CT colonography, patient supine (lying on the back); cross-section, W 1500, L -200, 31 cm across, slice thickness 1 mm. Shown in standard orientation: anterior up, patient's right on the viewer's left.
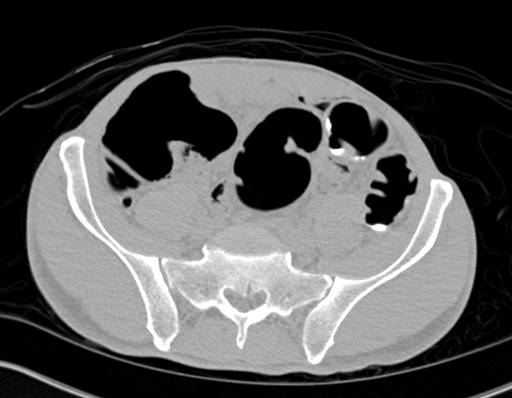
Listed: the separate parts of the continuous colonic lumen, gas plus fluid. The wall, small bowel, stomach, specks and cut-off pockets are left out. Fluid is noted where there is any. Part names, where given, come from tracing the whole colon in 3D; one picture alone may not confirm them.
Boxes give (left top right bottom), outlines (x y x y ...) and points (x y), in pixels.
Level: about 5 cm below the top of the iliac crests. The open lumen of the colon shows in 5 places.
Cecum, on the patient's right, at outline (171 71 185 74 194 97 203 106 230 118 236 134 227 148 210 159 192 149 192 143 168 140 170 169 150 180 113 152 103 137 110 120 139 85 152 76): 4.0 cm wide. Cecum-ascending junction, on the patient's right, at outline (107 160 115 164 134 179 137 182 136 186 126 185 124 188 115 187 111 183 109 176 109 174 114 175 115 172): 1.0 cm wide. Sigmoid colon, near the midline, at (234 108 320 209): 3.5 cm wide. Sigmoid colon, on the patient's left, at (330 103 386 154): 2.2 cm wide, fluid fills about 5%, tagged (830 HU), up to 5 mm deep, fluid at (330 147 344 154). Junction of the sigmoid and descending colon, on the patient's left, at outline (398 155 404 158 404 166 409 170 408 182 411 183 416 178 414 190 404 196 401 207 392 216 390 222 370 223 366 220 366 216 372 212 366 203 367 197 372 194 384 198 387 195 381 189 371 186 373 182 388 183 385 174 377 168 378 162 381 159): 1.4 cm wide, gas, with bright residue at its wall.
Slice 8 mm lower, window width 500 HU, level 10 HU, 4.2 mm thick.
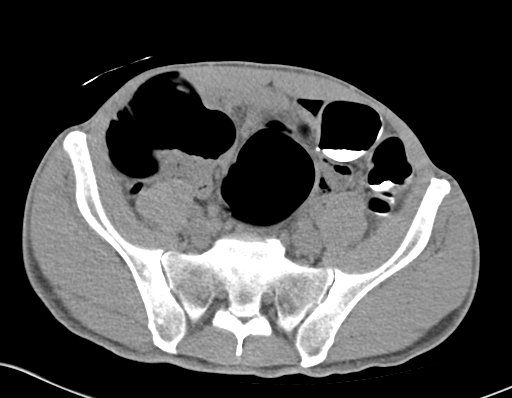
Colon lumen: 5 pieces.
Cecum near the ascending colon, on the patient's right, at outline (123 117 126 119 125 123 133 128 132 130 152 162 153 169 145 174 129 174 122 170 113 159 107 138 108 132 111 123 114 122 120 125): 2.0 cm wide. Cecum, on the patient's right, at outline (162 75 165 75 151 82 169 83 173 94 197 101 206 110 220 113 230 122 233 129 232 141 215 157 190 153 177 146 165 146 149 128 146 121 143 88 151 80): 3.1 cm wide. Sigmoid colon, near the midline, at (223 130 313 222): 4.7 cm wide. Sigmoid colon, on the patient's left, at (320 103 380 160): 3.2 cm wide, 15% of it is fluid, tagged bright, near 1310 HU, up to 8 mm deep, fluid at (320 148 364 160). Sigmoid colon near the descending colon, on the patient's left, at (369 138 410 183): 1.8 cm wide, gas, with bright residue at its wall.
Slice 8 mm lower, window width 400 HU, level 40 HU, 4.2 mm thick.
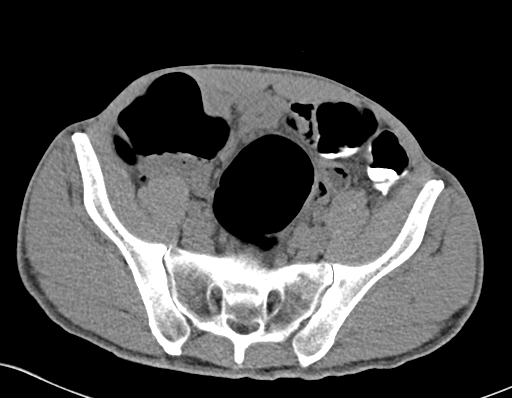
Colon lumen: 5 pieces.
Cecum, on the patient's right, at outline (171 74 190 78 198 90 202 114 223 125 224 138 210 157 178 148 140 152 119 121 132 104 158 90 154 86 158 79): 3.7 cm wide. Sigmoid colon, near the midline, at (215 137 312 236): 4.9 cm wide. Sigmoid colon, on the patient's left, at (319 104 359 144): 2.1 cm wide. Sigmoid colon, on the patient's left, at (365 114 374 133): 0.6 cm wide. Sigmoid colon near the descending colon, on the patient's left, at (372 132 406 178): 1.8 cm wide, about 25% fluid, tagged (1180 HU), up to 8 mm deep, fluid at (372 166 398 178).